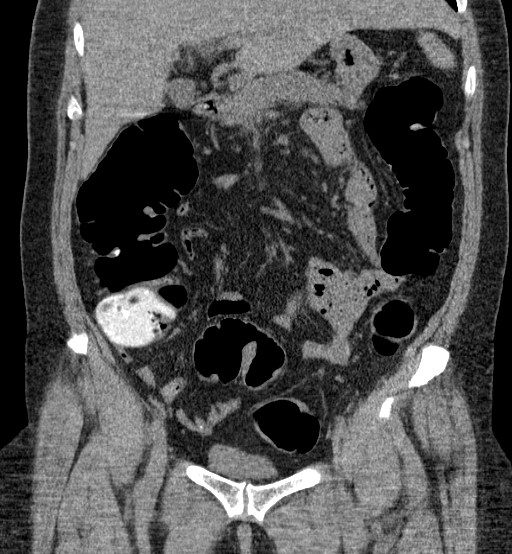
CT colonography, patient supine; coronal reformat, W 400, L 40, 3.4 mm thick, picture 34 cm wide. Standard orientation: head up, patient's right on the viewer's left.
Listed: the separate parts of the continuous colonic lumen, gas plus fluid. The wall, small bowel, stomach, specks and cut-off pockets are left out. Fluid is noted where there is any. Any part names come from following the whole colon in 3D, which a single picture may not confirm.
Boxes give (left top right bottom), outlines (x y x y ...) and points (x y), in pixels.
The open lumen of the colon shows in 8 places.
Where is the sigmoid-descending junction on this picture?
On the patient's left, (375 339 390 353), 0.6 cm wide; on the patient's left, (376 311 411 336), 1.5 cm wide.
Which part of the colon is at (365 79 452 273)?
Splenic flexure running into the transverse colon, 3.2 cm wide.
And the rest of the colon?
Stretch from the right colic (hepatic) flexure to the upper cecum or lowest ascending colon, on the patient's right, outline (159 116 177 123 190 148 183 158 194 161 196 177 185 192 171 186 170 191 177 199 171 204 158 199 163 210 149 203 142 206 143 216 150 221 161 217 163 223 156 229 141 230 133 242 159 236 150 246 169 247 174 259 166 271 155 277 112 287 99 272 99 261 118 259 116 251 123 246 116 243 101 253 96 240 86 239 83 227 98 221 95 217 81 220 78 196 125 130 134 127 146 134 147 129 141 125), 4.7 cm wide, a trace of fluid.
Cecum, on the patient's right, (95 299 168 344), 3.1 cm wide, filled with fluid, contrast-tagged, about 220 HU.
Cecum, on the patient's right, (165 288 182 299), 0.8 cm wide.
Sigmoid colon, near the midline, outline (229 319 250 326 258 336 270 340 281 351 281 362 269 372 266 379 256 383 247 382 259 350 258 336 240 346 238 368 230 379 224 381 219 371 210 370 206 373 198 366 197 344 204 341 206 331 214 327 220 331 223 321), 2.6 cm wide.
Sigmoid colon, near the midline, outline (281 402 288 402 296 407 302 419 310 418 315 422 316 438 309 449 303 451 300 443 297 443 292 449 287 443 285 445 276 443 262 428 261 415 267 408), 2.5 cm wide.